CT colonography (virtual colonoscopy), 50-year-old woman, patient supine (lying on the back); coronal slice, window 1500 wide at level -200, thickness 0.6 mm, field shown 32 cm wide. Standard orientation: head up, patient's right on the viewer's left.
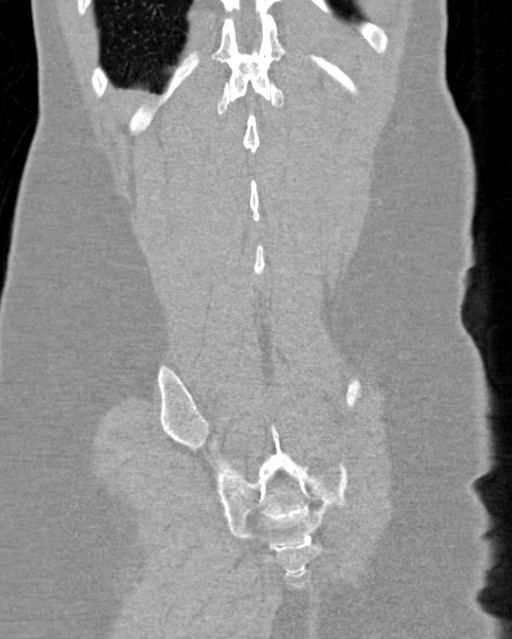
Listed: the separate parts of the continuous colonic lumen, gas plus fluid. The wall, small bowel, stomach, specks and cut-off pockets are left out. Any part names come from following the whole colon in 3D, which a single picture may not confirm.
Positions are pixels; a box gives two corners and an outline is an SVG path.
One piece of colon lumen.
1. Rectum near the sigmoid colon: outline M283 519H288L289 524H299L302 528L305 529L303 536L298 535L294 537H282L281 539H275L272 541H267L262 539L261 537L256 536L257 533L276 532L280 529H283Z; 0.8 cm wide; fluid-filled, almost no gas, not tagged, about 90 HU.